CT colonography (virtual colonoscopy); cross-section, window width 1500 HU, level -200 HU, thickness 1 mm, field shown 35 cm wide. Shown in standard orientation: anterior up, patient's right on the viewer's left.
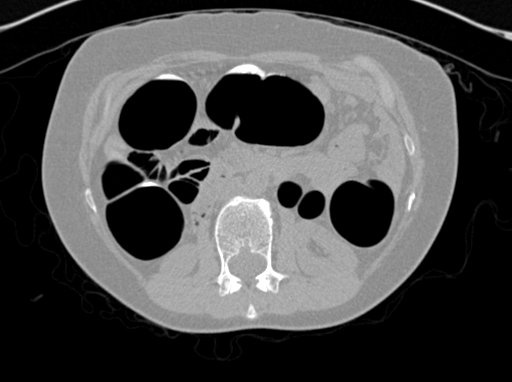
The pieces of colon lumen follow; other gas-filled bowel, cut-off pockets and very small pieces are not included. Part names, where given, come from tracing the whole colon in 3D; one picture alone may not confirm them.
Positions are pixels; a box gives two corners and an outline is an SVG path.
The fluid lies against the anterior wall of the bowel, so the patient is prone (lying on the front).
Height: about 8 cm above the iliac crests. 5 separate pieces of colon lumen.
| Part | Side | Place | Width | Content |
| --- | --- | --- | --- | --- |
| ascending colon | on the patient's right | outline M110 163L121 164L129 167L142 177L141 181L108 198L104 191L102 176Z | 1.9 cm | filled with gas |
| ascending colon near the hepatic flexure | on the patient's right | x1=106 y1=187 x2=183 y2=259 | 4.7 cm | gas-filled; some tagged residue lies along the wall |
| transverse colon | on the patient's right | x1=119 y1=75 x2=195 y2=149 | 4.4 cm | a little fluid, contrast-tagged, about 530 HU, up to 4 mm deep, fluid at x1=156 y1=75 x2=181 y2=80 |
| transverse colon | near the midline | x1=206 y1=64 x2=323 y2=145 | 4.7 cm | 5% of it is fluid, contrast-tagged, about 710 HU, fluid at x1=228 y1=64 x2=273 y2=80 |
| descending colon | on the patient's left | x1=330 y1=180 x2=393 y2=246 | 3.9 cm | gas only |